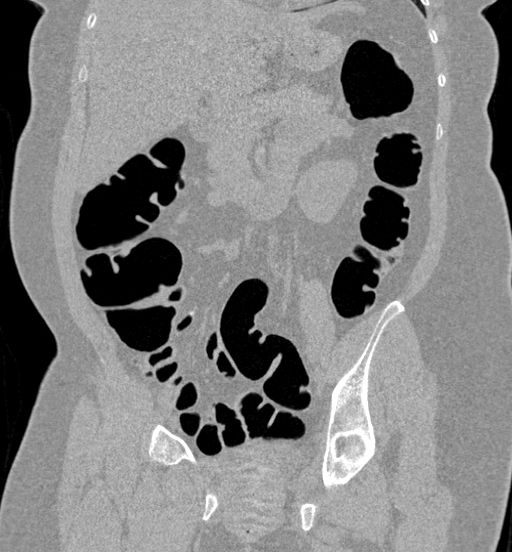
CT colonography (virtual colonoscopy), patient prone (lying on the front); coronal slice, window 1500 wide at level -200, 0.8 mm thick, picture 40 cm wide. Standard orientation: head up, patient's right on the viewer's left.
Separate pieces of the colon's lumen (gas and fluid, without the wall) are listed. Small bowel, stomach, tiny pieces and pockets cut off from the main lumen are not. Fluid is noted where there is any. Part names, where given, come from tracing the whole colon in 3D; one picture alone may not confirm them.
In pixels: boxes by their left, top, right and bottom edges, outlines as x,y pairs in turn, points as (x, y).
The open lumen of the colon shows in 10 places.
Transverse colon running into the right colic (hepatic) flexure, on the patient's right, at outline (166,138,179,141,184,152,177,173,182,186,178,179,174,183,172,200,163,205,158,201,158,193,152,192,148,201,158,208,157,216,151,221,140,214,134,216,147,225,144,230,114,244,84,247,76,227,88,193,100,184,110,185,112,176,125,179,119,169,138,155,145,156,155,167,166,169,168,166,151,154,152,148): 4.3 cm wide. Cecum near the ascending colon, on the patient's right, at outline (153,238,166,240,178,250,181,263,175,282,171,285,160,283,156,291,129,303,96,303,87,293,81,276,82,270,89,278,92,276,87,259,105,254,112,271,118,273,120,266,114,258,126,257,140,243): 3.6 cm wide. Cecum, on the patient's right, at (l=107, t=306, r=174, b=350): 3.2 cm wide. Sigmoid colon, across the midline, at outline (253,279,262,282,267,292,247,333,250,336,256,330,260,332,259,344,270,335,292,344,307,376,307,383,298,386,299,394,309,395,304,408,282,405,264,390,265,382,281,363,280,351,265,373,252,379,240,371,223,340,220,328,226,304,240,284): 2.6 cm wide. Sigmoid colon, near the midline, at outline (250,393,261,397,255,408,257,410,267,404,274,410,266,423,267,428,275,421,278,413,288,413,291,417,300,420,303,425,303,433,295,437,250,436,248,425,241,411,243,407,242,400): 1.7 cm wide. Sigmoid colon, near the midline, at (l=259, t=443, r=285, b=449): 0.6 cm wide, filled with fluid, not tagged, about 50 HU. Descending colon near the sigmoid colon, on the patient's left, at (l=332, t=248, r=378, b=316): 2.4 cm wide. Descending colon running into the left colic (splenic) flexure, on the patient's left, at (l=341, t=41, r=412, b=119): 4.6 cm wide. Descending colon, on the patient's left, at (l=360, t=186, r=408, b=249): 3.0 cm wide. Descending colon, on the patient's left, at (l=374, t=134, r=421, b=185): 3.0 cm wide.